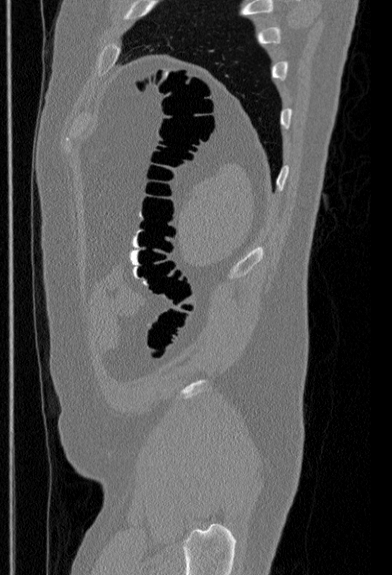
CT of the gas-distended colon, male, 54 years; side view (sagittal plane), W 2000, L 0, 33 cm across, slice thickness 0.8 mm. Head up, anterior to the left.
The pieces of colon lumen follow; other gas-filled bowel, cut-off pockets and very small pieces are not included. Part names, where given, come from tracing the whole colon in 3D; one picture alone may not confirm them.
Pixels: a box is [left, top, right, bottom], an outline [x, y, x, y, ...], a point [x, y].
The fluid lies against the front wall of the bowel, so the patient is prone (face down).
The plane lies 13 cm left of the midline. The open lumen of the colon shows in 5 places.
1. Descending colon: outline [147, 197, 169, 200, 172, 204, 171, 219, 166, 224, 175, 232, 172, 236, 163, 237, 172, 248, 170, 251, 155, 247, 151, 250, 165, 255, 163, 259, 153, 261, 154, 265, 173, 262, 173, 268, 165, 275, 167, 277, 173, 276, 177, 270, 180, 273, 177, 279, 186, 279, 190, 294, 176, 303, 163, 292, 153, 292, 149, 288, 148, 279, 143, 275, 133, 275, 134, 265, 130, 252, 147, 249, 145, 245, 139, 245, 138, 239, 139, 233, 145, 230, 140, 227, 145, 219, 141, 219, 139, 214, 143, 211, 143, 202]; 2.3 cm wide; 5% of it is fluid, tagged (970 HU), up to 10 mm deep, fluid at [130, 250, 141, 276].
2. Descending colon: outline [170, 309, 185, 314, 183, 323, 175, 328, 176, 334, 171, 334, 171, 342, 163, 348, 162, 354, 159, 356, 153, 356, 158, 349, 154, 347, 147, 348, 143, 346, 144, 342, 148, 341, 149, 330, 153, 327, 152, 325, 158, 321, 159, 317, 163, 313]; 1.9 cm wide; a trace of fluid.
3. Descending colon: [146, 182, 170, 195]; 1.1 cm wide; filled with gas.
4. Descending colon: [147, 165, 172, 179]; 1.1 cm wide; no fluid.
5. Descending colon running into the splenic flexure: outline [183, 70, 187, 77, 185, 84, 196, 78, 208, 87, 209, 94, 203, 98, 211, 101, 212, 110, 192, 115, 211, 115, 214, 127, 206, 140, 199, 137, 198, 144, 191, 144, 196, 149, 187, 150, 192, 155, 190, 159, 182, 158, 181, 163, 173, 166, 151, 159, 155, 152, 161, 151, 158, 146, 167, 147, 160, 142, 164, 140, 160, 130, 164, 119, 173, 117, 164, 112, 162, 105, 172, 92, 164, 93, 159, 87, 170, 73]; 2.8 cm wide; gas-filled, no fluid.